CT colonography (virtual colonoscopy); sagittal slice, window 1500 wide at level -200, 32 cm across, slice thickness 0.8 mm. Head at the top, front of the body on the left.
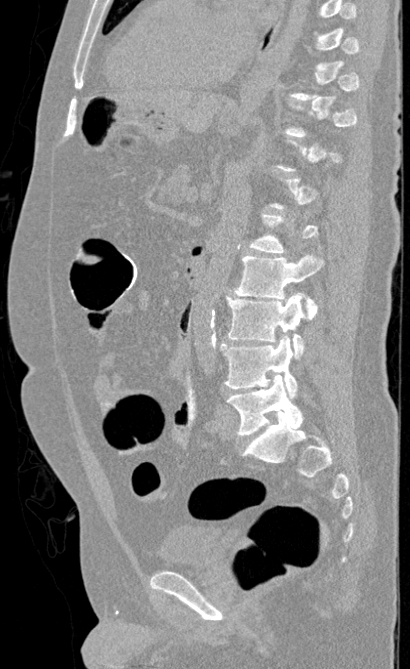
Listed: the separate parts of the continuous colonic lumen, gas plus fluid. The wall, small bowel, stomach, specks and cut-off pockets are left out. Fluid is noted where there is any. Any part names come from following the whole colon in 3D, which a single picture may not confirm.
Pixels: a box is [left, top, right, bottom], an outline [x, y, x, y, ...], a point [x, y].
Position: supine (lying on the back), as the fluid layers on the back side.
The plane lies 2 cm left of the midline. Colon lumen: 5 pieces.
| Part | Place | Width | Content |
| --- | --- | --- | --- |
| transverse colon | outline [91, 239, 108, 242, 121, 255, 127, 256, 137, 270, 134, 283, 125, 293, 116, 302, 100, 309, 81, 304, 70, 279, 74, 263, 93, 265, 103, 259, 84, 249, 83, 244] | 3.5 cm | about 5% fluid, tagged bright, near 710 HU, fluid at [122, 267, 137, 293] |
| cecum | [103, 394, 164, 448] | 3.2 cm | gas |
| sigmoid colon | [132, 462, 159, 495] | 2.1 cm | gas |
| sigmoid colon | [189, 478, 265, 518] | 3.1 cm | gas |
| rectum near the sigmoid colon | outline [277, 506, 297, 507, 322, 521, 329, 529, 330, 541, 308, 566, 283, 562, 284, 573, 245, 589, 233, 570, 235, 557, 240, 550, 257, 545, 248, 536, 250, 529, 267, 510] | 4.3 cm | 5% of it is fluid, not tagged, about 80 HU, up to 10 mm deep, fluid at [318, 521, 330, 553] |